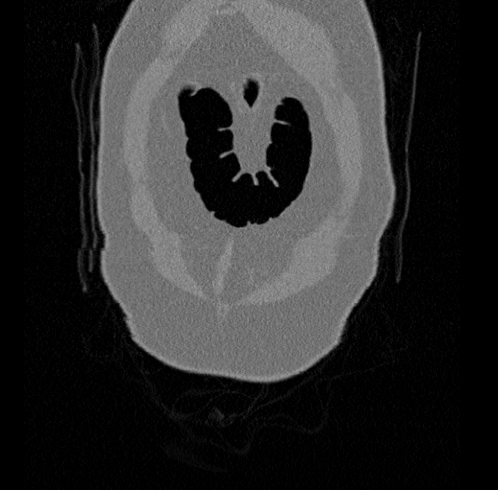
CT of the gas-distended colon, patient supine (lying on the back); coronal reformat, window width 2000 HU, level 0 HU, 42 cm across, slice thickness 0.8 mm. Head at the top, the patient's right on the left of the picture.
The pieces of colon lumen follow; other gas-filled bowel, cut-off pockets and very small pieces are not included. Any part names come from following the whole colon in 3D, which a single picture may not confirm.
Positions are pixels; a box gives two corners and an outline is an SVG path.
One piece of colon lumen.
Transverse colon, across the midline, at outline M204 88L215 91L231 114L230 125L216 129L232 134L231 149L218 155L220 159L235 155L239 170L231 177L232 182L248 174L258 186L256 174L263 172L275 187L279 186L267 164V149L273 142V125L290 124L277 119L275 112L285 98L302 106L310 133L308 167L299 193L277 216L236 226L217 218L195 188L179 96L188 89V95L194 96Z: 3.5 cm wide, no fluid.